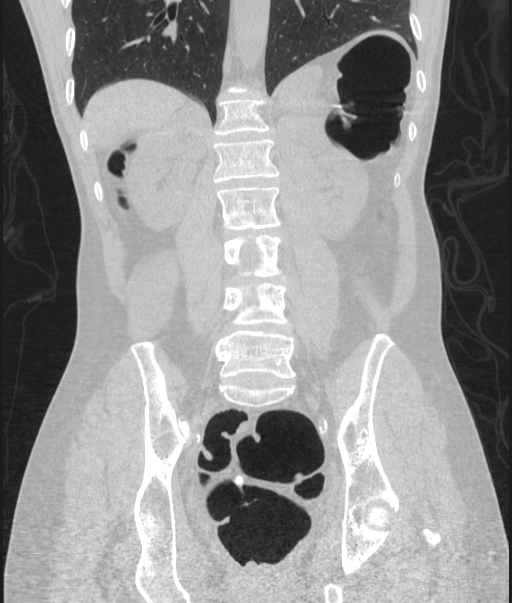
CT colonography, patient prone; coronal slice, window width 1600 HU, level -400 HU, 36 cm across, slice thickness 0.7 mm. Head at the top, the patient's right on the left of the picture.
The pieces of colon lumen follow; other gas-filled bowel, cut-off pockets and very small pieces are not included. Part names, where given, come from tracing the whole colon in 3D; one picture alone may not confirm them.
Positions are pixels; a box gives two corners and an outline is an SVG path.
The open lumen of the colon shows in 4 places.
1. Loop of colon, on the patient's right: x1=108 y1=152 x2=123 y2=174; 1.0 cm wide; gas only.
2. Rectum, near the midline: x1=207 y1=482 x2=309 y2=564; 4.7 cm wide; gas-filled, no fluid.
3. Loop of colon, near the midline: x1=237 y1=411 x2=323 y2=481; 4.1 cm wide; gas only.
4. Loop of colon, on the patient's left: x1=326 y1=36 x2=409 y2=157; 4.6 cm wide; filled with gas.